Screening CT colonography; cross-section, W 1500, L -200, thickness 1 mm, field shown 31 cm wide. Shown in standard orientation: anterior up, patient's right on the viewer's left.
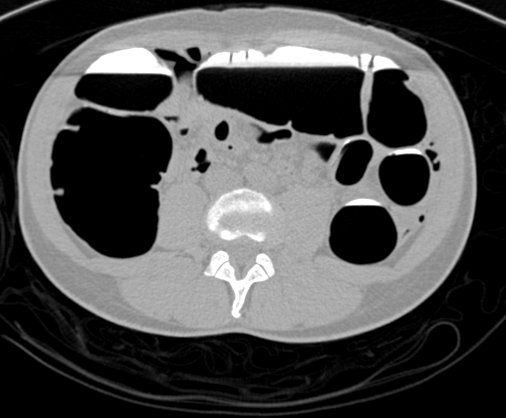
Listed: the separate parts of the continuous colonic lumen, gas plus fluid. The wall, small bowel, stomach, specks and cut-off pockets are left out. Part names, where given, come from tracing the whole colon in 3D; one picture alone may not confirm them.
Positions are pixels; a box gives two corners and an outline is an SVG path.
The fluid lies against the front wall of the bowel, so the patient is prone.
The slice lies about 3 cm above the top of the iliac crests. Colon lumen: 7 pieces.
1. Loop of colon, on the patient's right: x1=51 y1=108 x2=171 y2=257; 5.7 cm wide; no fluid.
2. Loop of colon, on the patient's right: x1=75 y1=48 x2=171 y2=110; 3.8 cm wide; about 35% fluid, tagged bright, near 920 HU, up to 18 mm deep, fluid at x1=86 y1=48 x2=170 y2=76.
3. Loop of colon, on the patient's left: x1=197 y1=46 x2=425 y2=146; 4.9 cm wide; fluid fills about 25%, contrast-tagged, about 680 HU, up to 17 mm deep, fluid at x1=201 y1=46 x2=398 y2=72.
4. Loop of colon, on the patient's left: x1=318 y1=145 x2=333 y2=159; 0.6 cm wide; gas only.
5. Loop of colon, on the patient's left: x1=330 y1=199 x2=396 y2=263; 3.8 cm wide; fluid fills about 5%, tagged bright, near 890 HU, up to 5 mm deep, fluid at x1=346 y1=199 x2=379 y2=206.
6. Loop of colon, on the patient's left: x1=336 y1=140 x2=371 y2=184; 1.6 cm wide; filled with gas.
7. Loop of colon, on the patient's left: x1=379 y1=149 x2=428 y2=204; 3.0 cm wide; fluid fills about 5%, tagged (980 HU), up to 4 mm deep, fluid at x1=392 y1=149 x2=420 y2=155.